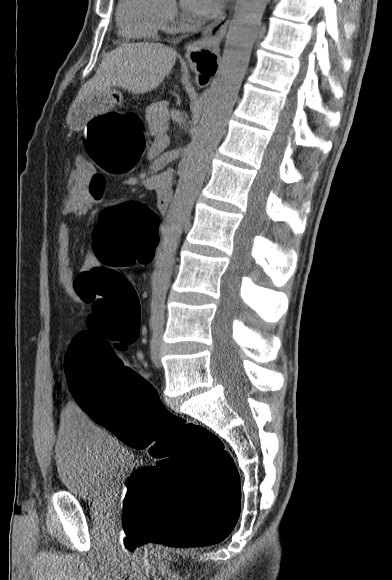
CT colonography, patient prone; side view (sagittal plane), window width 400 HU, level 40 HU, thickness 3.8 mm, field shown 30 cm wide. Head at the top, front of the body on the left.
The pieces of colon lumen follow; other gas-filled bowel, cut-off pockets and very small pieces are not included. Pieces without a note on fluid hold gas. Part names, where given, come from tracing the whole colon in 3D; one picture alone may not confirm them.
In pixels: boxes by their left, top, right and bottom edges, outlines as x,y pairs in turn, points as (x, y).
The plane lies in the midline. The open lumen of the colon shows in 4 places.
Stretch from the rectum to the sigmoid colon at outline (85,334,104,340,122,366,146,381,163,408,182,420,181,426,199,427,220,441,223,447,219,450,231,459,239,486,238,515,223,538,194,545,173,545,147,538,126,546,128,535,122,518,129,489,126,482,142,468,165,472,167,468,158,462,173,456,150,453,161,434,142,448,132,446,80,406,69,387,65,359,73,341): 6.5 cm wide, gas-filled; some tagged residue lies along the wall. Sigmoid colon at (l=75, t=269, r=139, b=342): 3.0 cm wide. Transverse colon at (l=88, t=113, r=143, b=170): 3.5 cm wide. Sigmoid colon at (l=94, t=203, r=158, b=264): 4.0 cm wide.